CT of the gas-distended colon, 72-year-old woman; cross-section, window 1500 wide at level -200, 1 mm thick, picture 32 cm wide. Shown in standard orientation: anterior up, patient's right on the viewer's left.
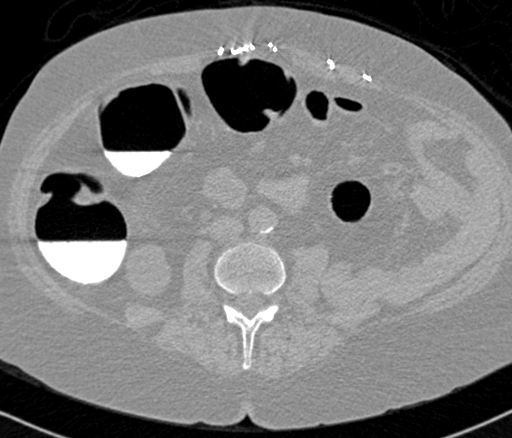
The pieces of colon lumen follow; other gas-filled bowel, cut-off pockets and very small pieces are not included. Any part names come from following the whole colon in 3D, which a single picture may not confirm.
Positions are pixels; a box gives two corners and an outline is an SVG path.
Patient supine (face up): fluid settles along the back wall.
Level: about 3 cm above the iliac crests. Colon lumen: 4 pieces.
1. Loop of colon, on the patient's right: x1=36 y1=174 x2=125 y2=283; 4.7 cm wide; about 45% fluid, tagged (930 HU), up to 29 mm deep, fluid at x1=39 y1=238 x2=124 y2=283.
2. Loop of colon, on the patient's right: x1=100 y1=84 x2=184 y2=175; 4.7 cm wide; about 20% fluid, tagged bright, near 1070 HU, up to 18 mm deep, fluid at x1=105 y1=148 x2=170 y2=175.
3. Loop of colon, near the midline: x1=202 y1=59 x2=295 y2=131; 3.4 cm wide; no fluid.
4. Loop of colon, on the patient's left: x1=332 y1=182 x2=369 y2=220; 2.2 cm wide; gas-filled, no fluid.